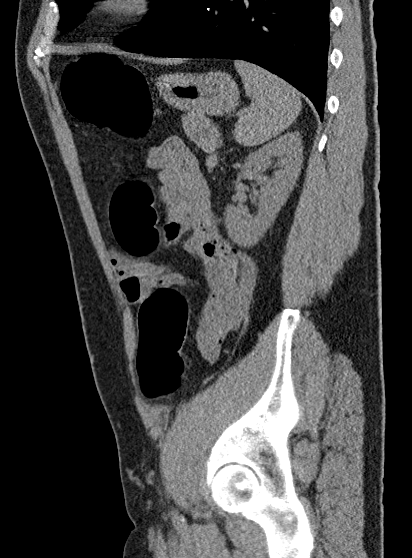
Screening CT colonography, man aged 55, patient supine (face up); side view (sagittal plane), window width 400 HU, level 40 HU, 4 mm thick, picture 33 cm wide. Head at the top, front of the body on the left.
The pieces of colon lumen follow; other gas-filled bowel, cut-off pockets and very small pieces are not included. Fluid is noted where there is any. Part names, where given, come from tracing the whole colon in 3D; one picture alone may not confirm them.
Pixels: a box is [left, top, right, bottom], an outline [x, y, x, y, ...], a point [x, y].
The plane lies 7 cm left of the midline. The open lumen of the colon shows in 3 places.
1. Colon: [62, 55, 149, 133]; 4.6 cm wide.
2. Colon: [111, 184, 156, 254]; 3.3 cm wide.
3. Colon: [138, 290, 186, 394]; 3.7 cm wide.